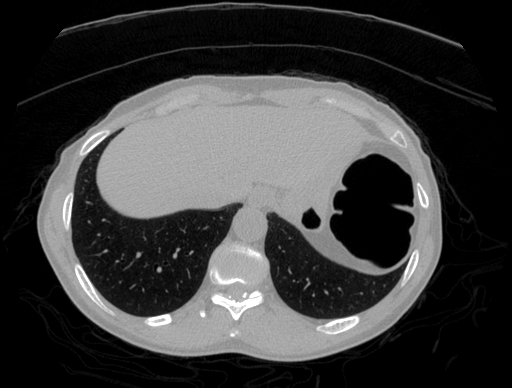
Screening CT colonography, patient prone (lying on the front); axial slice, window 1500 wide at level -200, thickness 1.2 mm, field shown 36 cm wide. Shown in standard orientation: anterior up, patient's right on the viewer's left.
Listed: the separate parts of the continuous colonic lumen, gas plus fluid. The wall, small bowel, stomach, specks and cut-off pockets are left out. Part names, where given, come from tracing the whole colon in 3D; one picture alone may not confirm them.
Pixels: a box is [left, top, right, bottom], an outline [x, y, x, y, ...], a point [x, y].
Height: about 19 cm above the top of the iliac crests. Colon lumen: one piece.
1. Loop of colon, on the patient's left: [330, 155, 413, 267]; 4.3 cm wide; gas only.